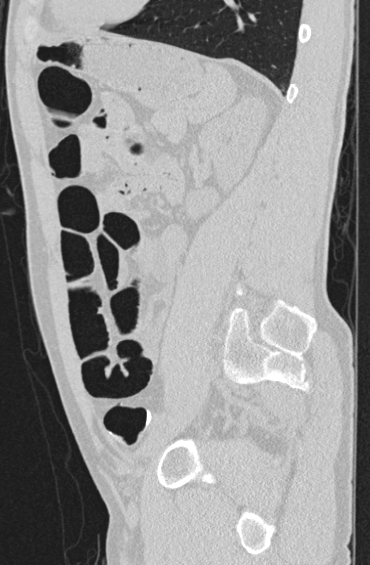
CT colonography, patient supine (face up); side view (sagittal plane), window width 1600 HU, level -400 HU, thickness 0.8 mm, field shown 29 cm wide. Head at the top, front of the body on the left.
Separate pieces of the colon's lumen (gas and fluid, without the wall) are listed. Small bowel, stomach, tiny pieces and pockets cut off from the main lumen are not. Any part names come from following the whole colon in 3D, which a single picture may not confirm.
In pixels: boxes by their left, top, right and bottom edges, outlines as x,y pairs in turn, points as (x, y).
The plane lies 5 cm left of the midline. Colon lumen: 2 pieces.
Transverse colon at (l=38, t=67, r=90, b=114): 3.0 cm wide, no fluid. Sigmoid colon at (l=104, t=406, r=145, b=443): 2.3 cm wide, gas-filled; some tagged residue lies along the wall.